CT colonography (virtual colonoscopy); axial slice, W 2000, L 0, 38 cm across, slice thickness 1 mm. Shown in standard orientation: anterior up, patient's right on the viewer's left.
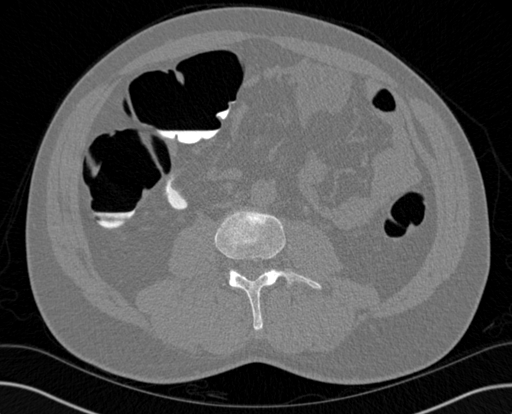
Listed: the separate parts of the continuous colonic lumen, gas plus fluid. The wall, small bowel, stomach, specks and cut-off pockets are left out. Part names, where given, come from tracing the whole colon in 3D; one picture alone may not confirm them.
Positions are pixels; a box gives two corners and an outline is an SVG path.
Patient supine: fluid settles along the back wall.
Level: about 4 cm above the iliac crests. Colon lumen: 4 pieces.
1. Ascending colon, on the patient's right: outline M127 129L136 131L160 176L151 187L141 189L132 214L123 220L112 212L95 214L94 199L83 172L84 160L92 178L101 168L102 162L97 163L90 151L96 138L103 134L112 137L116 131Z; 3.8 cm wide; under 5% fluid, tagged (620 HU), fluid at x1=113 y1=209 x2=133 y2=220.
2. Transverse colon, on the patient's right: x1=129 y1=51 x2=242 y2=143; 4.3 cm wide; about 10% fluid, tagged bright, near 1100 HU, up to 11 mm deep, fluid at x1=218 y1=109 x2=228 y2=117 and x1=158 y1=129 x2=221 y2=143.
3. Ascending colon, on the patient's right: outline M153 137H156L161 141L166 148L170 163L167 172H165L163 166L159 161V158L155 150Z; 0.8 cm wide; no fluid.
4. Descending colon, on the patient's left: outline M408 193H416L422 198L421 202L424 206L423 216L417 224L410 220L401 235H389L385 230L387 220L396 225H401L392 215V207L400 198Z; 1.9 cm wide; filled with gas.